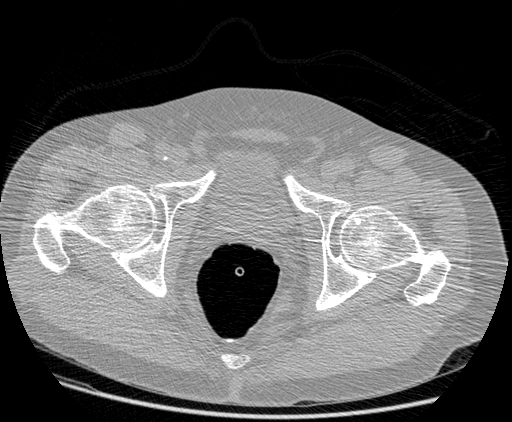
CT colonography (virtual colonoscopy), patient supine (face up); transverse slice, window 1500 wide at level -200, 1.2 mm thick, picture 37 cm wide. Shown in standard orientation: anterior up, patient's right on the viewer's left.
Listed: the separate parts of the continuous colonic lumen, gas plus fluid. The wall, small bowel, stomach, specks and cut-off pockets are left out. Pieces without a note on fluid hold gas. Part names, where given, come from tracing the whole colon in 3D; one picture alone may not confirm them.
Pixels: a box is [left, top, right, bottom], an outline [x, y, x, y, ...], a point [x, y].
Level: about 16 cm below the iliac crests. One piece of colon lumen.
| Part | Side | Place | Width | Content |
| --- | --- | --- | --- | --- |
| rectum | near the midline | [197, 244, 279, 342] | 5.3 cm | a little fluid, contrast-tagged, about 350 HU, up to 4 mm deep, fluid at [224, 337, 236, 342] |